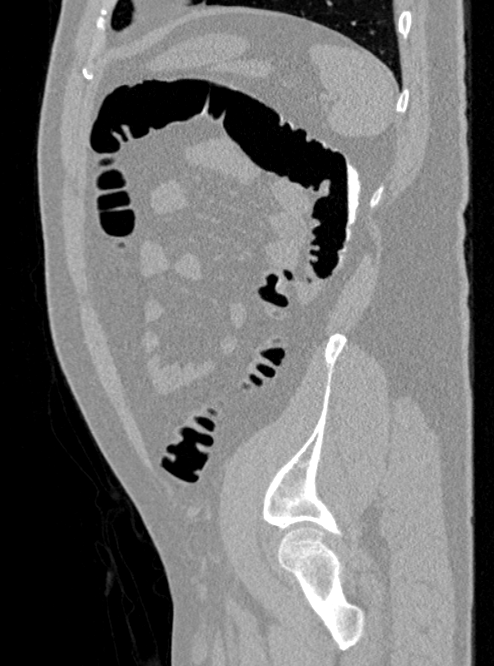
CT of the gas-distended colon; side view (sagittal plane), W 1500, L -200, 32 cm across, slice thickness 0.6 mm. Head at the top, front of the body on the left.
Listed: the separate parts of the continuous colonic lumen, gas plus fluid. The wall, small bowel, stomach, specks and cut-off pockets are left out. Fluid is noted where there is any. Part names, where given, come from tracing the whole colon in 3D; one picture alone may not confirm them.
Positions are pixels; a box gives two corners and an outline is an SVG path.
Position: supine (lying on the back), as the fluid layers on the back side.
The plane lies 9 cm left of the midline. The open lumen of the colon shows in 9 places.
Stretch from the descending colon to the transverse colon at outline M185 79L247 95L282 118L279 126L291 123L292 131H304L307 143L317 141L348 160L359 183L357 206L327 276L315 271L311 262L319 258L311 250L320 249L312 243L321 224L314 207L330 193L331 180L322 179L314 189L261 167L227 132L226 110L218 117L209 113V93L200 112L186 119L150 125L140 137L121 123L126 140L109 131L116 150L92 147L93 126L114 90Z: 2.9 cm wide, 5% of it is fluid, contrast-tagged, about 660 HU, up to 10 mm deep, fluid at x1=345 y1=159 x2=359 y2=224. Transverse colon at x1=98 y1=170 x2=124 y2=188: 1.1 cm wide. Transverse colon at x1=98 y1=192 x2=128 y2=209: 0.9 cm wide. Transverse colon at x1=100 y1=210 x2=133 y2=236: 1.5 cm wide. Sigmoid colon near the descending colon at outline M184 428L193 429L195 432L205 434L212 439L210 445H205L199 441L194 443V446L200 453L206 454L203 465L192 471L197 477L195 481L184 480L163 466L164 458L172 463L176 460V454L168 451L167 448L169 446H177L184 440L182 433Z: 1.5 cm wide. Junction of the sigmoid and descending colon at x1=197 y1=418 x2=213 y2=430: 0.5 cm wide. Junction of the sigmoid and descending colon at x1=258 y1=364 x2=274 y2=376: 0.5 cm wide. Descending colon at outline M271 274L276 277V281L273 287L274 292L282 295L285 298L287 303L285 306H280L279 304L268 301L267 299L263 298L259 292L261 288L265 287L268 284L267 278Z: 0.9 cm wide. Junction of the sigmoid and descending colon at x1=263 y1=348 x2=283 y2=365: 0.8 cm wide.